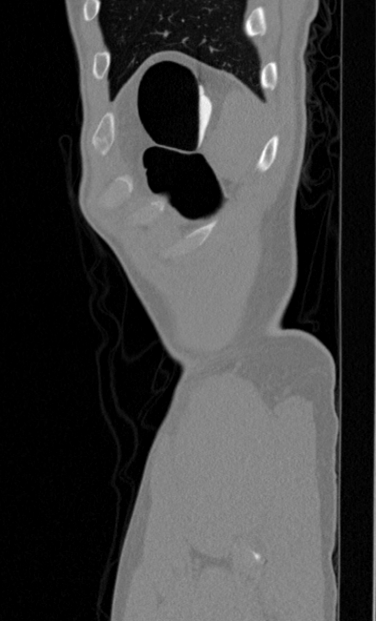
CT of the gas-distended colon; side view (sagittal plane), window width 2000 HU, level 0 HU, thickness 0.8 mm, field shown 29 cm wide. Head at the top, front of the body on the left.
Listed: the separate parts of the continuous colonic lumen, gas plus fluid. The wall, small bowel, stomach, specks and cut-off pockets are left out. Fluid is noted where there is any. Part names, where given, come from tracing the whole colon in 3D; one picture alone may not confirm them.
Pixels: a box is [left, top, right, bottom], an outline [x, y, x, y, ...], a point [x, y].
Patient supine (face up): fluid settles along the back wall.
The plane lies 14 cm left of the midline. 2 separate pieces of colon lumen.
1. Descending colon running into the left colic (splenic) flexure: [138, 61, 211, 150]; 5.2 cm wide; 10% of it is fluid, contrast-tagged, about 800 HU, up to 12 mm deep, fluid at [196, 84, 211, 146].
2. Descending colon: [143, 147, 221, 218]; 3.8 cm wide.